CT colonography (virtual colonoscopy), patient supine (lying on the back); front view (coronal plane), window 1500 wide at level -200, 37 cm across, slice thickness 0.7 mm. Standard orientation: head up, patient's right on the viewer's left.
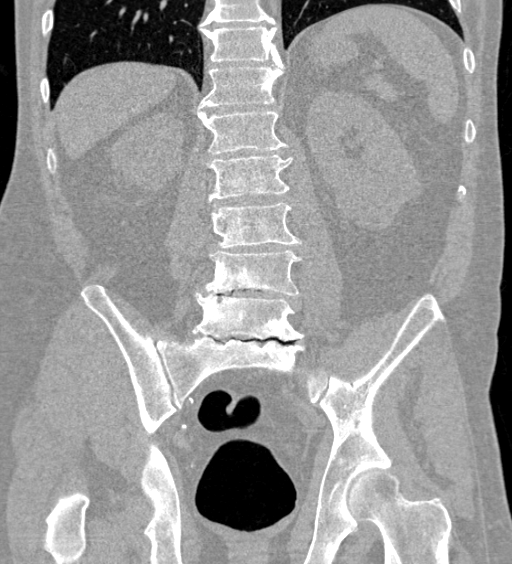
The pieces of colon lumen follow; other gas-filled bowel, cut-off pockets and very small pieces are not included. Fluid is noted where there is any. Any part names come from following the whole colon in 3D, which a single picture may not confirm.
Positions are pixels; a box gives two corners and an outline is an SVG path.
2 separate pieces of colon lumen.
1. Rectum, near the midline: x1=196 y1=440 x2=295 y2=530; 5.9 cm wide.
2. Rectosigmoid region: x1=198 y1=391 x2=259 y2=429; 1.9 cm wide.